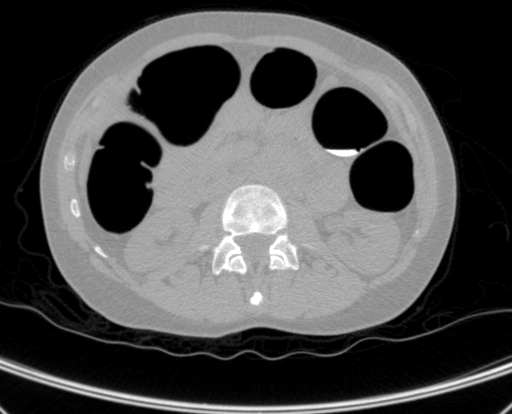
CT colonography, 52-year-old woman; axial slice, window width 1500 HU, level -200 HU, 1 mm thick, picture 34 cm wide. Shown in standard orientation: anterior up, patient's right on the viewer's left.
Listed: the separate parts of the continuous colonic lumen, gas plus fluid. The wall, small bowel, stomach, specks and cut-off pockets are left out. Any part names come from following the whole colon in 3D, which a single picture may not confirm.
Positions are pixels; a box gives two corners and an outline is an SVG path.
Patient supine (face up): fluid settles along the back wall.
Level: about 7 cm above the top of the iliac crests. Colon lumen: 5 pieces.
1. Right colic (hepatic) flexure running into the ascending colon, on the patient's right: x1=88 y1=123 x2=160 y2=232; 3.8 cm wide; no fluid.
2. Cecum, on the patient's right: x1=130 y1=46 x2=239 y2=144; 5.2 cm wide; gas-filled, no fluid.
3. Transverse colon, near the midline: x1=251 y1=48 x2=315 y2=107; 3.7 cm wide; no fluid.
4. Transverse colon, on the patient's left: x1=313 y1=88 x2=386 y2=156; 4.1 cm wide; 5% of it is fluid, contrast-tagged, about 810 HU, up to 7 mm deep, fluid at x1=325 y1=147 x2=356 y2=156.
5. Descending colon, on the patient's left: x1=350 y1=141 x2=412 y2=210; 4.0 cm wide; no fluid.